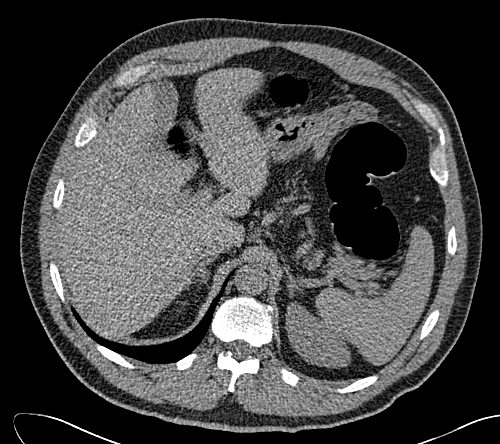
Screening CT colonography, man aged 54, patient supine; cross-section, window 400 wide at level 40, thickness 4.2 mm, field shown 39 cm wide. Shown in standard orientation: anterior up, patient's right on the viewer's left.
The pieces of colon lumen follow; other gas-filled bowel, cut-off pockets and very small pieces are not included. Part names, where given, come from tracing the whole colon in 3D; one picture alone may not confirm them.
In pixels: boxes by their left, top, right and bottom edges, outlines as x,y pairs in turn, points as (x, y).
Height: about 14 cm above the iliac crests. Colon lumen: 2 pieces.
Transverse colon, on the patient's left, at (l=275, t=80, r=303, b=101): 1.4 cm wide, gas only. Splenic flexure running into the transverse colon, on the patient's left, at (l=327, t=123, r=404, b=257): 3.6 cm wide, gas-filled, no fluid.